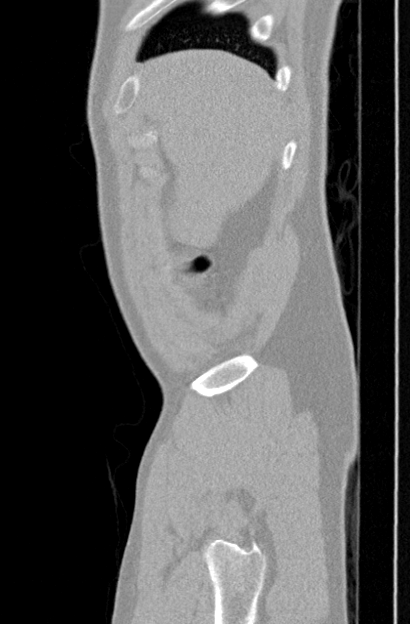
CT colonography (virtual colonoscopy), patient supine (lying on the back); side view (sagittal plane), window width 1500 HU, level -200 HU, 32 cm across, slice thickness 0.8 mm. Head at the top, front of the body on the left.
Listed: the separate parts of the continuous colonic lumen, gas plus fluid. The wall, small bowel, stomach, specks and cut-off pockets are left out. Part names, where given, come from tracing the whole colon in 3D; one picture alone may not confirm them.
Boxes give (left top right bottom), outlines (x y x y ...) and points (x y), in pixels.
The plane lies 14 cm right of the midline. The open lumen of the colon shows in one place.
1. Ascending colon: (194 257 208 271); 1.0 cm wide; gas only.